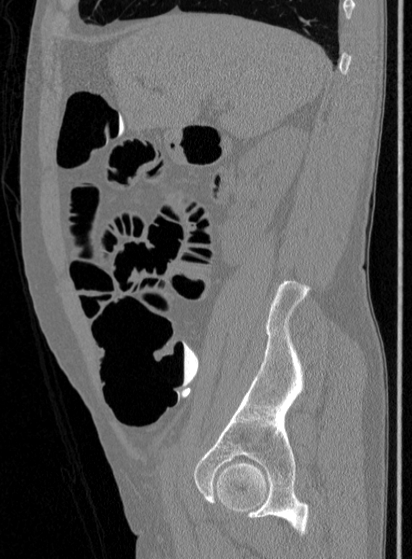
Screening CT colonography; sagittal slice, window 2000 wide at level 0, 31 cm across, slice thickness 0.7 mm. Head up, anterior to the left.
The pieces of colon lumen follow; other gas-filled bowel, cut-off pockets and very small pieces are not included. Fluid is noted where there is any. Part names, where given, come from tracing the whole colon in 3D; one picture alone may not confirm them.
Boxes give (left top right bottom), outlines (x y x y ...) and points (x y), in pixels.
Position: supine (lying on the back), as the fluid layers on the back side.
The plane lies 6 cm right of the midline. The open lumen of the colon shows in 4 places.
Transverse colon at outline (82 92 101 97 111 109 120 114 123 130 121 134 111 137 107 121 102 131 104 143 92 148 85 161 64 167 57 159 63 118 68 99): 3.1 cm wide, a little fluid, tagged bright, near 960 HU, up to 5 mm deep, fluid at (117 114 123 134). Transverse colon at (70 187 98 243): 1.9 cm wide. Cecum at outline (127 296 170 323 170 336 152 352 156 362 172 355 178 343 184 343 198 360 197 371 186 387 172 388 189 393 167 405 154 421 141 426 122 422 106 402 106 382 100 374 106 350 99 346 92 331 93 322 104 309): 4.8 cm wide, 5% of it is fluid, contrast-tagged, about 1030 HU, up to 15 mm deep, fluid at (179 344 198 387) and (175 391 189 401). Cecum near the ascending colon at (144 294 165 308): 0.8 cm wide.